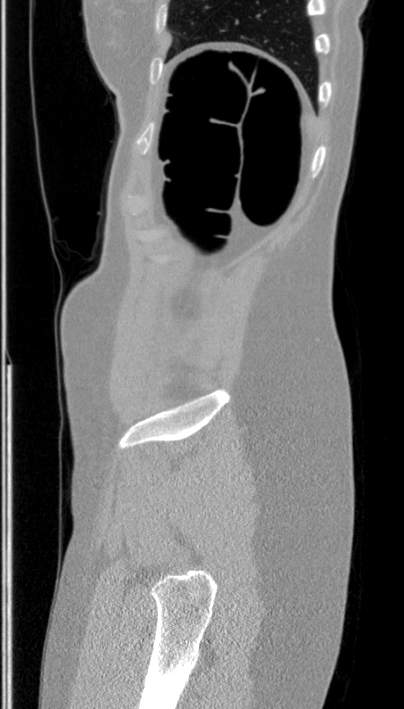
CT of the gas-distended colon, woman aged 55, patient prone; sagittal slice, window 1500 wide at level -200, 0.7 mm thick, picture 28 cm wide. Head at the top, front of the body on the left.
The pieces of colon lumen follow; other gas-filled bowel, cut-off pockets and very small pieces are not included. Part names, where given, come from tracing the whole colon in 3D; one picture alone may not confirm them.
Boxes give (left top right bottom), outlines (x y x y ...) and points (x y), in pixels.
The plane lies 13 cm left of the midline. The open lumen of the colon shows in one place.
1. Loop of colon: (159 50 300 251); 4.8 cm wide; gas only.